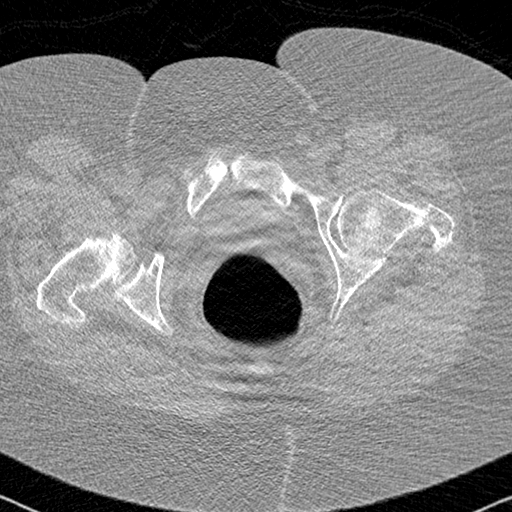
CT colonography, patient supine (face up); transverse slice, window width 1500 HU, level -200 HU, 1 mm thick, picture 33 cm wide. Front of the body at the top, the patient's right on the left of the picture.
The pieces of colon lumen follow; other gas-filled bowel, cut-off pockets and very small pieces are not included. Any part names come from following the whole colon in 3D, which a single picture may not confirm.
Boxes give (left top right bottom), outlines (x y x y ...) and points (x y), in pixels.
Height: about 14 cm below the top of the iliac crests. The open lumen of the colon shows in one place.
Rectum, near the midline, at (203 256 300 342): 4.9 cm wide, gas only.
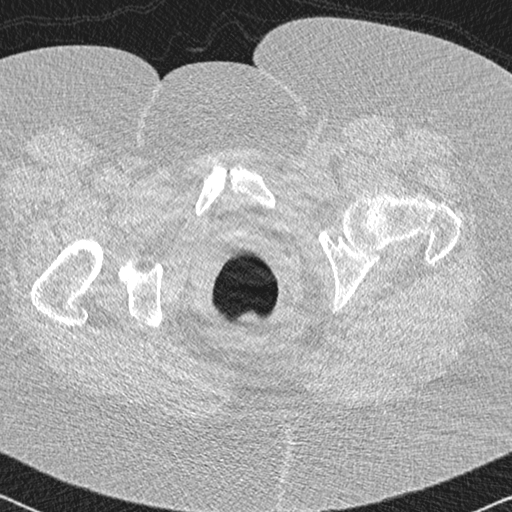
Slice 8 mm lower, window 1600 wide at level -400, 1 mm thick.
The open lumen of the colon shows in one place.
Rectum, near the midline, at (213 256 277 316): 3.0 cm wide, filled with gas.
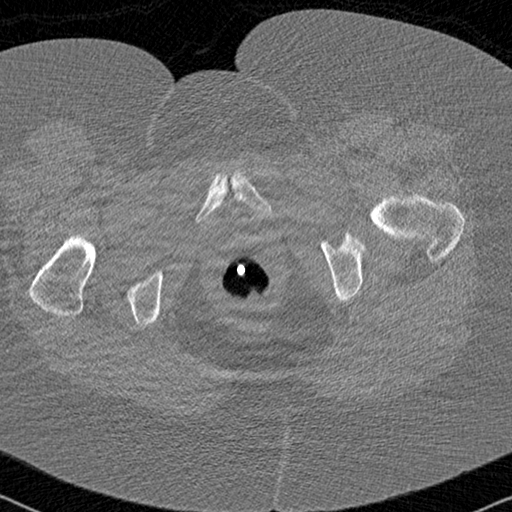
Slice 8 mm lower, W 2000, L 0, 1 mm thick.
The open lumen of the colon shows in one place.
Rectum, near the midline, at outline (249 263 257 265 257 267 263 271 267 279 266 285 261 290 259 289 259 285 250 285 247 288 248 292 245 295 242 295 240 291 239 293 236 293 233 292 233 289 228 290 228 287 224 286 224 276 228 268 231 265 236 265 235 276 238 279 240 277 243 279 246 274 245 266 246 267): 1.2 cm wide, gas, with bright residue at its wall.